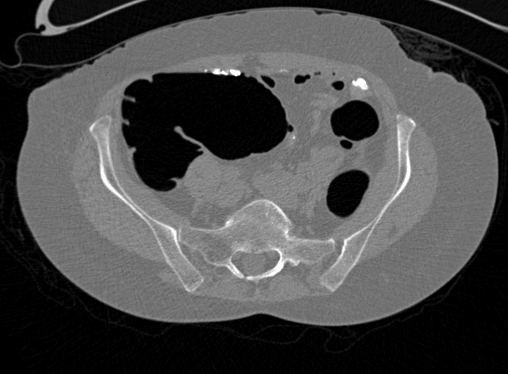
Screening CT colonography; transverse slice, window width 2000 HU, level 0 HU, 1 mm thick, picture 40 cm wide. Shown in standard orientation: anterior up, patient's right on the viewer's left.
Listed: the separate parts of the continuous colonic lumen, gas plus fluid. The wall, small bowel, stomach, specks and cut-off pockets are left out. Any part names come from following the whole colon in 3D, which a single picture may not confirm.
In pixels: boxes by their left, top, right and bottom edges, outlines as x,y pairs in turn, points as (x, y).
Position: prone (lying on the front), as the fluid layers on the anterior side.
Level: about 4 cm below the top of the iliac crests. 3 separate pieces of colon lumen.
1. Stretch from the ascending colon to the cecum, on the patient's right: outline (212,69,238,70,246,78,255,79,278,100,286,125,292,129,287,128,283,138,266,151,223,158,175,125,173,130,202,152,187,164,182,176,168,179,174,186,166,190,151,187,136,169,136,147,129,145,124,136,123,124,129,126,130,122,123,117,123,100,136,102,134,96,125,94,126,88,138,80,151,83,156,74,203,73); 6.3 cm wide; a little fluid, contrast-tagged, about 940 HU, up to 6 mm deep, fluid at (l=206, t=69, r=240, b=76).
2. Sigmoid-descending junction, on the patient's left: (l=327, t=171, r=368, b=216); 2.6 cm wide; gas only.
3. Sigmoid colon, on the patient's left: (l=331, t=101, r=378, b=140); 3.0 cm wide; gas-filled, no fluid.
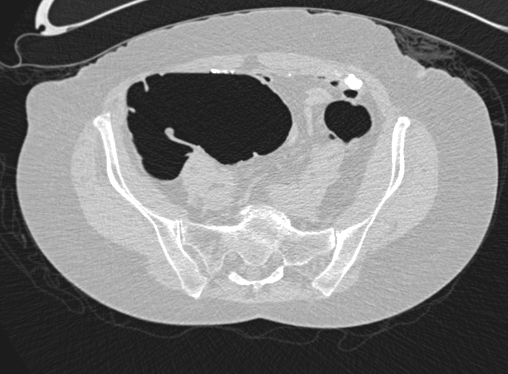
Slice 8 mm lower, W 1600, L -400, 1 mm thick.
2 separate pieces of colon lumen.
1. Stretch from the ascending colon to the cecum, on the patient's right: (l=127, t=68, r=291, b=179); 6.5 cm wide; a little fluid, contrast-tagged, about 270 HU, up to 5 mm deep, fluid at (l=208, t=68, r=234, b=74).
2. Sigmoid colon, on the patient's left: (l=325, t=101, r=370, b=141); 2.6 cm wide; no fluid.
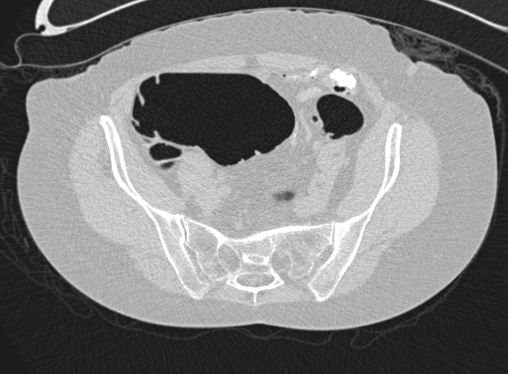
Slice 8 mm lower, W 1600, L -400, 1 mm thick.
Colon lumen: 3 pieces.
1. Cecum, on the patient's right: (l=133, t=68, r=294, b=165); 6.5 cm wide; under 5% fluid, up to 5 mm deep, fluid at (l=210, t=68, r=225, b=73).
2. Ascending colon, on the patient's right: (l=150, t=144, r=180, b=159); 1.2 cm wide; no fluid.
3. Sigmoid colon, on the patient's left: (l=317, t=95, r=362, b=138); 2.7 cm wide; filled with gas.